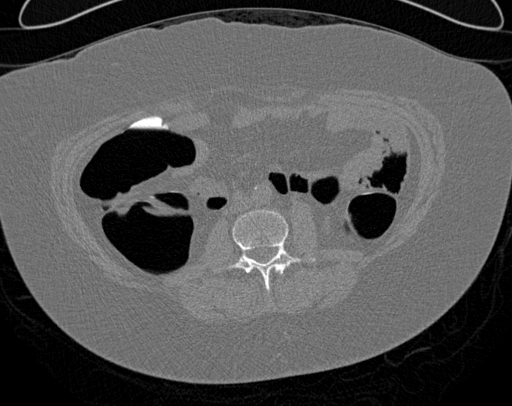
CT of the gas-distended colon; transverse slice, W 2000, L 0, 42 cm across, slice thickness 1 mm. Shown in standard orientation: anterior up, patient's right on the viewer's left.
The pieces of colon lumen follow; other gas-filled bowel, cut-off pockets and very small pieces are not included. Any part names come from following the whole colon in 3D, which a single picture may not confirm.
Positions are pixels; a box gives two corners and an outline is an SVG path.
Patient prone (face down): fluid settles along the anterior wall.
The slice lies about 5 cm above the top of the iliac crests. 4 separate pieces of colon lumen.
1. Colonic loop, on the patient's right: outline M153 116L167 125L168 132L192 142L193 160L180 166L168 163L162 171L132 184L127 191H117L110 198L87 194L80 185L81 177L100 147L127 131L133 123Z; 4.4 cm wide; 10% of it is fluid, tagged (980 HU), up to 13 mm deep, fluid at x1=129 y1=116 x2=168 y2=131.
2. Colonic loop, on the patient's right: x1=102 y1=202 x2=192 y2=272; 4.5 cm wide; no fluid.
3. Colonic loop, on the patient's right: outline M167 193L180 194L185 198L187 208L170 205L156 197L157 194Z; 1.1 cm wide; no fluid.
4. Colonic loop, on the patient's left: x1=349 y1=193 x2=395 y2=238; 3.3 cm wide; gas-filled, no fluid.